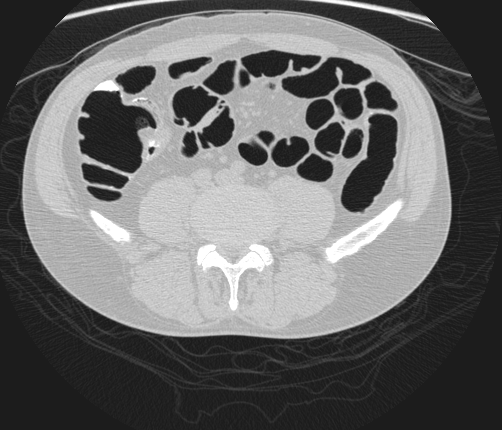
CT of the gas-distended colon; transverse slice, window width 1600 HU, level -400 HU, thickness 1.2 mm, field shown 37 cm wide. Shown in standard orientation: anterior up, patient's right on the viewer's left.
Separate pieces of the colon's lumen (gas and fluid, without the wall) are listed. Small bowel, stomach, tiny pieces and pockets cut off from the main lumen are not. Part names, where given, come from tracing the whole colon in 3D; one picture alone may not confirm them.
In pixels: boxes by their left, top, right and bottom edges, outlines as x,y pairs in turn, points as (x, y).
Position: prone (lying on the front), as the fluid layers on the anterior side.
Height: about 1 cm below the top of the iliac crests. Colon lumen: 4 pieces.
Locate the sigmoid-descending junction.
On the patient's left, outline (377,114,390,116,396,122,392,166,380,190,369,204,361,210,352,211,342,202,344,185,352,171,368,157,369,130,372,124,369,118), 2.5 cm wide, no fluid.
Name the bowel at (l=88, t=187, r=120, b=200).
Ascending colon, 0.8 cm wide, no fluid.
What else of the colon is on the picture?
Cecum near the ascending colon, on the patient's right, outline (106,81,117,87,124,106,144,109,154,121,155,127,152,127,146,118,140,118,147,123,138,123,141,126,136,130,141,145,140,163,132,172,102,162,81,150,80,141,85,135,79,129,79,120,90,117,82,107,93,89), 3.8 cm wide, 5% of it is fluid, tagged (1170 HU), up to 9 mm deep, fluid at (l=93, t=81, r=117, b=92).
Ascending colon near the cecum, on the patient's right, outline (83,164,96,166,101,169,111,171,118,175,126,177,127,180,120,187,116,187,112,184,89,181,84,177,82,167), 1.1 cm wide, no fluid.